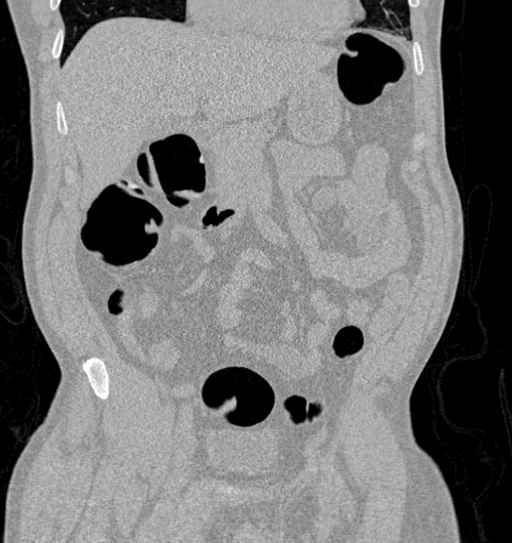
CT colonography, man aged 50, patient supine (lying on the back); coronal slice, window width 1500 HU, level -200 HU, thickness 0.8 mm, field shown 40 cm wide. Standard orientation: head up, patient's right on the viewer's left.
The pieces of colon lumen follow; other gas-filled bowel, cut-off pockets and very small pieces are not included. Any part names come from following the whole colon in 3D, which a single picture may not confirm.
Positions are pixels; a box gives two corners and an outline is an SVG path.
The open lumen of the colon shows in 9 places.
| Part | Side | Place | Width | Content |
| --- | --- | --- | --- | --- |
| ascending colon near the right colic (hepatic) flexure | on the patient's right | x1=81 y1=184 x2=161 y2=264 | 4.5 cm | gas only |
| cecum | on the patient's right | x1=108 y1=290 x2=121 y2=314 | 0.7 cm | filled with gas |
| right colic (hepatic) flexure | on the patient's right | x1=138 y1=154 x2=149 y2=184 | 0.7 cm | gas-filled, no fluid |
| right colic (hepatic) flexure | on the patient's right | x1=150 y1=134 x2=204 y2=205 | 3.5 cm | filled with gas |
| sigmoid colon near the rectum | near the midline | x1=203 y1=367 x2=273 y2=425 | 2.9 cm | gas only |
| sigmoid colon | on the patient's left | x1=285 y1=395 x2=306 y2=422 | 1.4 cm | gas-filled, no fluid |
| sigmoid colon | on the patient's left | x1=308 y1=404 x2=319 y2=418 | 0.6 cm | gas-filled, no fluid |
| junction of the sigmoid and descending colon | on the patient's left | x1=333 y1=326 x2=362 y2=357 | 2.0 cm | no fluid |
| left colic (splenic) flexure running into the transverse colon | on the patient's left | x1=338 y1=33 x2=402 y2=104 | 3.5 cm | no fluid |